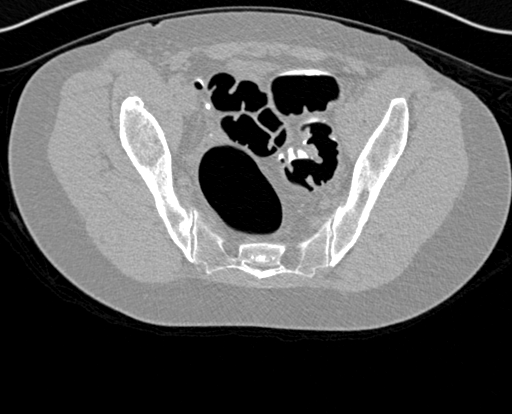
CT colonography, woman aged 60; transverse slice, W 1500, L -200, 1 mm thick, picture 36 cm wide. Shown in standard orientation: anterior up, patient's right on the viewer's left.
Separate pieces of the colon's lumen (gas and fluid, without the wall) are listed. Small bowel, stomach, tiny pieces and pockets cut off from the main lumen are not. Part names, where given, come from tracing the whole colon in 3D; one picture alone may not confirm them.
In pixels: boxes by their left, top, right and bottom edges, outlines as x,y pairs in turn, points as (x, y).
The fluid lies against the anterior wall of the bowel, so the patient is prone.
Height: about 9 cm below the top of the iliac crests. The open lumen of the colon shows in 3 places.
1. Upper rectum or lowest sigmoid colon, near the midline: (l=199, t=146, r=281, b=233); 4.2 cm wide; no fluid.
2. Sigmoid colon, on the patient's left: (l=272, t=70, r=338, b=114); 2.7 cm wide; about 10% fluid, tagged bright, near 670 HU, up to 5 mm deep, fluid at (l=280, t=70, r=328, b=76).
3. Sigmoid colon, on the patient's left: outline (311,119,320,119,330,128,327,137,336,143,337,153,335,168,331,177,325,182,321,179,320,184,317,184,309,173,304,178,304,181,312,188,310,190,298,182,291,181,285,168,290,173,294,170,290,159,291,148,303,150,316,164,323,162,316,145,313,142,307,142,313,135,308,121); 1.4 cm wide; fluid fills about 15%, contrast-tagged, about 720 HU, up to 9 mm deep, fluid at (l=308, t=119, r=323, b=123) and (l=290, t=148, r=310, b=160).